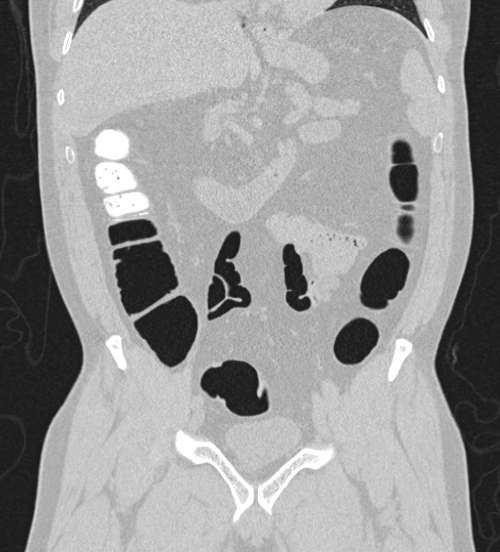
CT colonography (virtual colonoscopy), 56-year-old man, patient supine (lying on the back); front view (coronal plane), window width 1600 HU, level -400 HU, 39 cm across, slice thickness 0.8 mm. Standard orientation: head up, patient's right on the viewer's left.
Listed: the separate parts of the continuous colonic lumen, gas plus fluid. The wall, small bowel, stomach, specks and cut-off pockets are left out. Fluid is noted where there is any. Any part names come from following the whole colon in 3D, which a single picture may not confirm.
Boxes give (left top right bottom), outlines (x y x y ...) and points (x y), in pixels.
Colon lumen: 10 pieces.
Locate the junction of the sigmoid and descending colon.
On the patient's left, (334 319 378 363), 2.7 cm wide; descending colon near the sigmoid colon, on the patient's left, (361 249 408 307), 3.0 cm wide.
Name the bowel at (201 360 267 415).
Sigmoid colon near the rectum, 3.2 cm wide.
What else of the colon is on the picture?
Ascending colon near the hepatic flexure, on the patient's right, (95 129 128 160), 2.5 cm wide, filled with fluid, tagged (540 HU).
Ascending colon near the hepatic flexure, on the patient's right, (95 162 148 217), 2.5 cm wide, fluid-filled, almost no gas, tagged bright, near 500 HU.
Ascending colon near the cecum, on the patient's right, (109 220 155 244), 1.5 cm wide.
Cecum near the ascending colon, on the patient's right, (114 241 177 313), 4.2 cm wide.
Cecum, on the patient's right, outline (179 296 184 297 193 308 196 314 196 330 184 357 180 362 169 366 161 361 156 351 140 334 135 322 156 307), 4.0 cm wide.
Descending colon, on the patient's left, (390 141 416 201), 2.0 cm wide.
Descending colon, on the patient's left, (399 216 410 237), 0.9 cm wide.